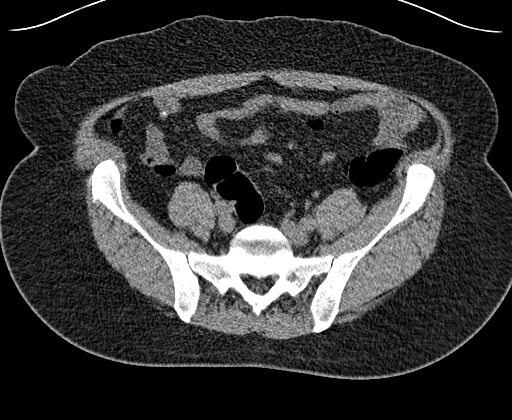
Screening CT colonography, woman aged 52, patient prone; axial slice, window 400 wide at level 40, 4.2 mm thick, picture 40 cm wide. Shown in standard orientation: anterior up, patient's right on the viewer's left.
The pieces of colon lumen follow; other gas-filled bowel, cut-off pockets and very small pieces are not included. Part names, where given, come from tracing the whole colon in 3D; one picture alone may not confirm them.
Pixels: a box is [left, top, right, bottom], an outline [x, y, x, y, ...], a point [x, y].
The slice lies about 4 cm below the iliac crests. 4 separate pieces of colon lumen.
| Part | Side | Place | Width | Content |
| --- | --- | --- | --- | --- |
| sigmoid colon | on the patient's right | [206, 157, 235, 181] | 1.5 cm | gas only |
| sigmoid colon | near the midline | outline [237, 174, 241, 175, 248, 181, 252, 191, 248, 190, 246, 193, 241, 192, 230, 198, 222, 195, 218, 190, 218, 187] | 1.4 cm | gas only |
| sigmoid colon | near the midline | [236, 195, 262, 219] | 1.8 cm | gas only |
| sigmoid-descending junction | on the patient's left | outline [386, 150, 395, 150, 399, 153, 392, 162, 390, 168, 382, 177, 369, 184, 357, 184, 351, 179, 352, 164, 356, 159, 359, 158, 364, 164, 369, 164, 372, 155] | 1.6 cm | gas-filled, no fluid |